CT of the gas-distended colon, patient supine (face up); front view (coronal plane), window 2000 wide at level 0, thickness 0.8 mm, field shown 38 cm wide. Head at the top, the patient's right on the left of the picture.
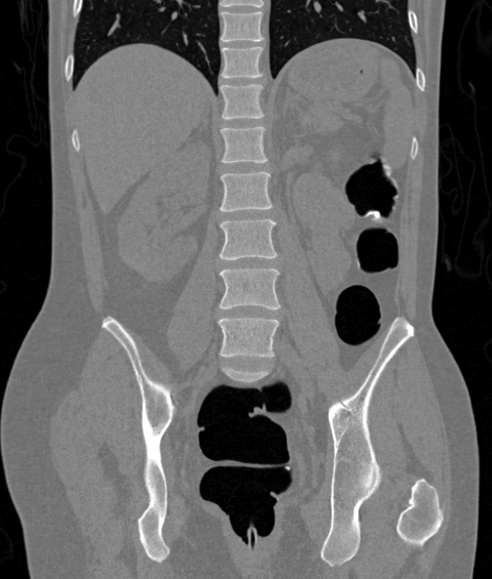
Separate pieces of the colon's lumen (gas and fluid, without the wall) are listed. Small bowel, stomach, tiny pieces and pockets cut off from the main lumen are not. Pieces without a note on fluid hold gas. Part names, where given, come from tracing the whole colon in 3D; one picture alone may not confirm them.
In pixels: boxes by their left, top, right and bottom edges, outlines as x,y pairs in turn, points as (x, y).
Colon lumen: 5 pieces.
1. Sigmoid colon near the rectum, across the midline: (l=198, t=383, r=290, b=463); 3.9 cm wide.
2. Rectum, across the midline: outline (219,466,283,467,288,471,290,481,285,489,278,493,269,491,276,501,272,506,273,525,268,534,258,534,250,521,244,536,246,543,234,530,230,515,214,501,203,498,200,484,204,474); 4.0 cm wide.
3. Descending colon near the sigmoid colon, on the patient's left: (l=335, t=286, r=379, b=344); 3.2 cm wide.
4. Descending colon, on the patient's left: (l=346, t=161, r=395, b=220); 3.2 cm wide; 5% of it is fluid, tagged bright, near 620 HU, fluid at (l=364, t=209, r=382, b=220).
5. Descending colon, on the patient's left: (l=357, t=229, r=397, b=271); 3.0 cm wide.